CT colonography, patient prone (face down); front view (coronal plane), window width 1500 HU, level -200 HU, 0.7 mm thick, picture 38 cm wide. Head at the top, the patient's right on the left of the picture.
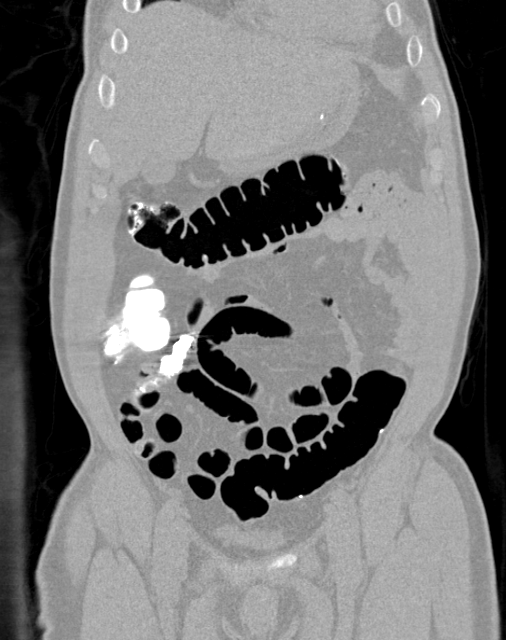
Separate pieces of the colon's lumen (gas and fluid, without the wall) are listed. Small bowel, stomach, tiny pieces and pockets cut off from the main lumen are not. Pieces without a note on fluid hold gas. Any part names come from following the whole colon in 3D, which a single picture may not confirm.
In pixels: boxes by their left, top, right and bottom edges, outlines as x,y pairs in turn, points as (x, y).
Colon lumen: 3 pieces.
Cecum near the ascending colon, on the patient's right, at outline (144,274,153,279,150,287,163,295,164,305,160,313,169,325,169,336,160,340,158,349,143,350,126,346,115,362,117,354,108,355,105,352,109,337,106,333,112,324,120,321,131,281): 3.3 cm wide, fluid-filled, almost no gas, contrast-tagged, about 970 HU. Transverse colon, across the midline, at outline (313,155,325,158,331,172,333,161,338,167,342,203,333,209,328,202,325,210,317,200,316,224,306,220,298,232,291,222,288,234,281,223,283,236,271,241,262,232,265,244,259,249,252,250,242,237,244,253,233,255,222,243,225,258,209,262,202,254,203,264,194,267,185,265,182,255,175,262,160,246,140,243,134,236,138,230,129,231,129,210,142,204,159,206,156,217,168,206,179,212,161,222,166,235,181,219,180,239,188,225,197,234,190,217,198,209,216,223,208,200,215,197,229,217,221,197,226,189,237,187,246,201,241,185,255,179,265,196,266,173,291,161,304,181,300,161): 3.4 cm wide, gas-filled; some tagged residue lies along the wall. Sigmoid colon near the descending colon, on the patient's left, at outline (372,371,400,378,404,390,363,456,306,494,280,499,273,488,270,497,264,488,255,485,255,494,267,504,266,511,259,516,242,519,223,500,221,485,235,474,237,462,243,459,277,455,283,458,283,468,288,470,290,457,299,455,298,448,304,447,310,453,312,444,317,442,325,450,325,433,333,433,335,425,345,426,338,415,347,402,358,401,353,394,357,381): 3.2 cm wide.